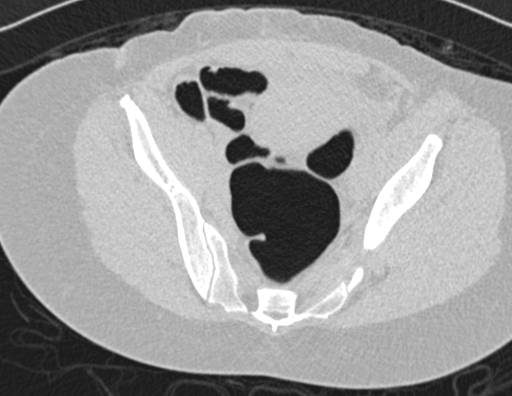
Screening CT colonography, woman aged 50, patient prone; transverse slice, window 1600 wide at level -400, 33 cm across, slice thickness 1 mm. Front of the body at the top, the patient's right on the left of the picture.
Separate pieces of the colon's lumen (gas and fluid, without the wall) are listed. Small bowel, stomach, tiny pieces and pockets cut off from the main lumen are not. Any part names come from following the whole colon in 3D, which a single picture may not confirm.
Pixels: a box is [left, top, right, bottom], an outline [x, y, x, y, ...], a point [x, y].
The slice lies about 8 cm below the top of the iliac crests. The open lumen of the colon shows in 2 places.
| Part | Side | Place | Width | Content |
| --- | --- | --- | --- | --- |
| upper rectum or lowest sigmoid colon | - | [230, 163, 338, 280] | 5.0 cm | gas only |
| sigmoid colon | on the patient's left | [307, 132, 352, 177] | 2.1 cm | no fluid |